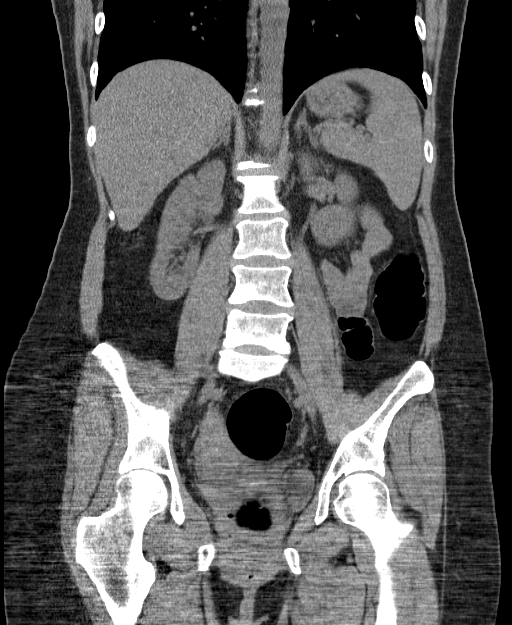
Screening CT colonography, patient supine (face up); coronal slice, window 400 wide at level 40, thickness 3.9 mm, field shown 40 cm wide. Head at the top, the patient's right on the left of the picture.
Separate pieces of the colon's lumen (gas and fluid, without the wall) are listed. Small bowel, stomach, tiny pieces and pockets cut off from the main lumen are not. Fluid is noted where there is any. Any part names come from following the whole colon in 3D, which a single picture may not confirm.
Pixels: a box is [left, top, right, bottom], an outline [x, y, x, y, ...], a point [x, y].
Colon lumen: 2 pieces.
Upper rectum or lowest sigmoid colon, near the midline, at [229, 391, 289, 456]: 4.2 cm wide. Descending colon, on the patient's left, at [375, 254, 423, 337]: 3.5 cm wide, almost all gas.